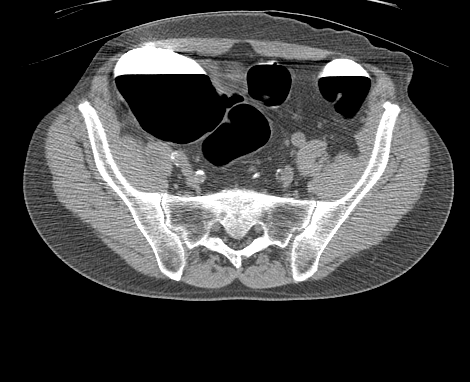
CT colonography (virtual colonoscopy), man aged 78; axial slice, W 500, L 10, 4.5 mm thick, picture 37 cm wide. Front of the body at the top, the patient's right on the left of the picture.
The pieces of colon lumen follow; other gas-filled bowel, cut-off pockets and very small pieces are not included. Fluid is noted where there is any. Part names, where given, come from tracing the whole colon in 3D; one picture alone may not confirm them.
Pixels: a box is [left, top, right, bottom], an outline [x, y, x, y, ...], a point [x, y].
Position: prone, as the fluid layers on the front side.
Level: about 6 cm below the iliac crests. 4 separate pieces of colon lumen.
1. Colonic loop, on the patient's right: [116, 47, 224, 142]; 6.3 cm wide; fluid fills about 25%, tagged (1090 HU), up to 24 mm deep, fluid at [116, 47, 206, 77].
2. Colonic loop, near the midline: outline [240, 105, 250, 106, 264, 118, 269, 131, 268, 136, 254, 149, 225, 162, 216, 163, 206, 155, 204, 144, 223, 125, 232, 126, 230, 112]; 2.8 cm wide.
3. Colonic loop, on the patient's left: [248, 66, 289, 103]; 2.2 cm wide.
4. Colonic loop, on the patient's left: [320, 59, 369, 114]; 2.5 cm wide; about 35% fluid, tagged (740 HU), up to 16 mm deep, fluid at [322, 59, 368, 78].
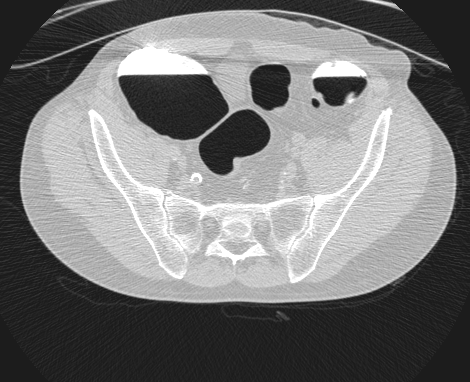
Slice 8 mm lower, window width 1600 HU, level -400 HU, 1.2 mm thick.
Colon lumen: 4 pieces.
1. Colonic loop, on the patient's right: [119, 47, 227, 139]; 6.1 cm wide; 25% of it is fluid, tagged (1080 HU), up to 24 mm deep, fluid at [119, 47, 208, 77].
2. Colonic loop, near the midline: outline [243, 110, 250, 110, 263, 120, 268, 128, 269, 138, 261, 149, 251, 154, 234, 156, 231, 169, 226, 173, 214, 172, 200, 154, 200, 143, 231, 115]; 3.4 cm wide.
3. Colonic loop, on the patient's left: [250, 65, 289, 109]; 2.8 cm wide.
4. Colonic loop, on the patient's left: [312, 60, 365, 105]; 2.9 cm wide; 45% of it is fluid, tagged (660 HU), up to 15 mm deep, fluid at [312, 60, 365, 78].
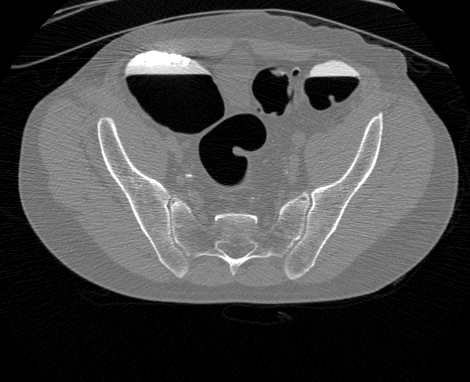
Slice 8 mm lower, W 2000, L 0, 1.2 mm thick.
Colon lumen: 4 pieces.
1. Colonic loop, on the patient's right: [126, 50, 223, 132]; 5.5 cm wide; fluid fills about 30%, tagged bright, near 1170 HU, up to 22 mm deep, fluid at [126, 50, 209, 77].
2. Colonic loop, near the midline: outline [243, 114, 255, 116, 261, 122, 265, 131, 264, 141, 252, 150, 232, 146, 231, 152, 237, 157, 244, 157, 246, 166, 236, 183, 224, 184, 213, 178, 204, 166, 200, 157, 200, 141, 225, 120]; 2.6 cm wide.
3. Colonic loop, on the patient's left: [252, 69, 288, 114]; 2.4 cm wide.
4. Colonic loop, on the patient's left: [305, 60, 359, 109]; 2.7 cm wide; fluid fills about 35%, contrast-tagged, about 700 HU, up to 16 mm deep, fluid at [308, 60, 359, 79].